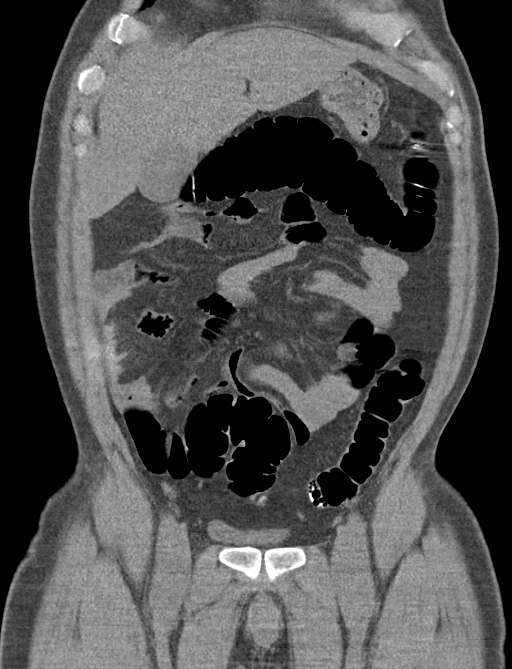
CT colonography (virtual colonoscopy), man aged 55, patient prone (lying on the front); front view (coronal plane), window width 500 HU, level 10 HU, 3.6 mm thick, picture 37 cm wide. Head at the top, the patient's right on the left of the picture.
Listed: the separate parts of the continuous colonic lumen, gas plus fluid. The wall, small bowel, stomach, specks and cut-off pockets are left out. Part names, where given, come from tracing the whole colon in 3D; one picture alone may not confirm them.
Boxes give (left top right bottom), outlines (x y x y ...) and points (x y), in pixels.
9 separate pieces of colon lumen.
1. Sigmoid colon, near the midline: (188 395 288 494); 3.0 cm wide; gas-filled, no fluid.
2. Transverse colon, on the patient's left: outline (280 117 296 125 317 121 328 128 331 142 350 146 353 161 373 171 403 217 431 218 426 242 402 249 391 246 392 238 379 242 375 230 362 234 355 226 360 219 350 221 356 206 349 213 347 204 343 213 334 211 330 197 322 201 304 190 305 180 296 186 244 187 221 198 209 197 205 180 203 197 197 198 199 166 227 141 254 131 263 120 277 125); 4.5 cm wide; gas-filled, no fluid.
3. Sigmoid colon, on the patient's left: outline (335 469 345 476 346 479 355 486 355 490 350 494 346 492 343 499 337 504 332 504 326 499 323 487 319 480 319 476 324 473 334 476 335 474 332 470); 1.7 cm wide; no fluid.
4. Sigmoid colon, on the patient's left: outline (363 414 385 424 384 430 386 433 384 435 369 434 380 441 382 445 380 450 376 452 378 456 374 463 359 461 367 467 369 472 362 481 357 481 352 474 343 468 342 463 344 457 351 453 351 445 358 442 356 433 360 429 359 426 363 420); 1.6 cm wide; filled with gas.
5. Sigmoid colon near the descending colon, on the patient's left: outline (388 372 397 372 399 378 416 377 422 382 420 390 412 396 408 398 398 396 392 398 399 404 400 409 391 420 366 408 371 393 379 388 379 380); 1.7 cm wide; no fluid.
6. Sigmoid-descending junction, on the patient's left: (402 361 418 371); 0.7 cm wide; filled with gas.
7. Transverse colon, on the patient's left: (407 161 435 186); 1.6 cm wide; gas only.
8. Transverse colon, on the patient's left: outline (409 196 413 196 419 199 431 200 434 205 432 213 427 213 419 208 409 205 407 202 407 198); 0.9 cm wide; filled with gas.
9. Transverse colon, on the patient's left: (408 186 431 196); 0.4 cm wide; gas-filled, no fluid.